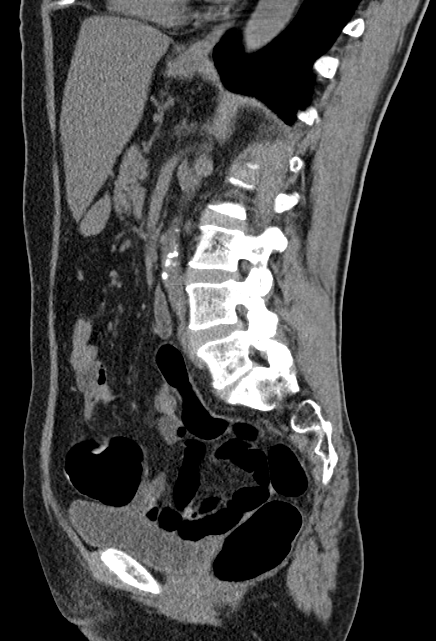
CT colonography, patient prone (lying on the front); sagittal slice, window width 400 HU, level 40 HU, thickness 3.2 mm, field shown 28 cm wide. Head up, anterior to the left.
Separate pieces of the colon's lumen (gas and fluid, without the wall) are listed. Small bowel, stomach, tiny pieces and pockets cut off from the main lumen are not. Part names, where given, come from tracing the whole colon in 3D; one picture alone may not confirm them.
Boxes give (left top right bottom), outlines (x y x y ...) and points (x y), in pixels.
The plane lies 2 cm left of the midline. 5 separate pieces of colon lumen.
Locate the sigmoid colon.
Outline (166 346 172 347 180 356 186 377 187 388 185 390 180 385 174 385 170 383 159 365 158 356 162 349), 1.4 cm wide, no fluid; outline (196 404 201 407 210 419 223 422 223 428 219 433 206 438 205 436 196 434 190 430 185 423 184 414 186 410 190 409), 1.4 cm wide, gas-filled, no fluid.
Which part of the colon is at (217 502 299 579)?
Rectum, 3.2 cm wide, filled with gas.
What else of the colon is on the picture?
Transverse colon, (66 440 140 504), 3.2 cm wide, gas only.
Rectosigmoid region, (270 446 304 494), 1.9 cm wide, no fluid.